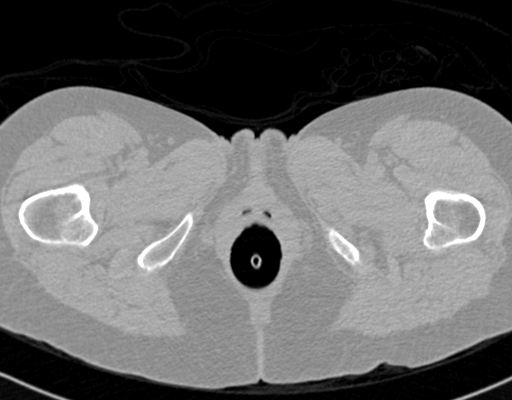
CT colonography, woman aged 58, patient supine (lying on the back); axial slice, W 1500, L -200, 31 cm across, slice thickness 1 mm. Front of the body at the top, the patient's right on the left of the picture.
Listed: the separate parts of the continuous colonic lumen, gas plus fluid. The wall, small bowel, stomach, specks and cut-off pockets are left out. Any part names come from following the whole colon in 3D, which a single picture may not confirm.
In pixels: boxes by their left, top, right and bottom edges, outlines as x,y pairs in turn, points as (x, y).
Level: about 20 cm below the iliac crests. Colon lumen: one piece.
1. Rectum, near the midline: (l=231, t=225, r=280, b=286); 3.0 cm wide; gas only.